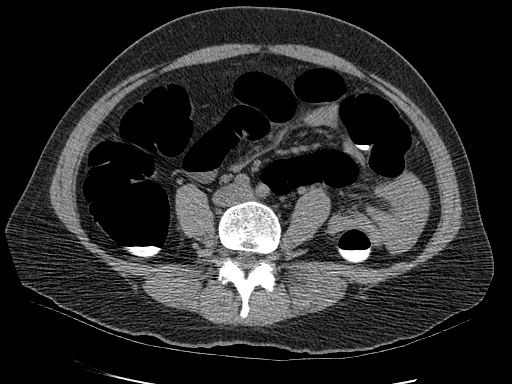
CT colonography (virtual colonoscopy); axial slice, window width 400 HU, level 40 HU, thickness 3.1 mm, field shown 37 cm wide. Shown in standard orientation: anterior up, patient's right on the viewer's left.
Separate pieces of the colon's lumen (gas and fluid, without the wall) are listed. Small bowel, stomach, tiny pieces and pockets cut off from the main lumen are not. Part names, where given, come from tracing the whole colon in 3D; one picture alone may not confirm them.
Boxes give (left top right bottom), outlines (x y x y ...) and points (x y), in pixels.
The fluid lies against the posterior wall of the bowel, so the patient is supine (lying on the back).
Level: about 1 cm above the top of the iliac crests. 5 separate pieces of colon lumen.
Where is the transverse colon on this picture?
On the patient's right, (121 86 190 154), 3.3 cm wide, no fluid; on the patient's left, (341 95 397 144), 2.9 cm wide, gas, with bright residue at its wall; on the patient's left, outline (399 120 408 129 406 136 409 143 402 150 402 166 399 171 395 174 386 175 372 168 370 160 379 142 395 122), 2.1 cm wide, no fluid.
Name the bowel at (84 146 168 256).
Ascending colon near the right colic (hepatic) flexure, 4.4 cm wide, 5% of it is fluid, contrast-tagged, about 370 HU, up to 9 mm deep, fluid at (123 244 160 256).
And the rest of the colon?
Descending colon, on the patient's left, (340 231 369 261), 2.1 cm wide, 45% of it is fluid, tagged (370 HU), up to 12 mm deep, fluid at (340 246 369 261).